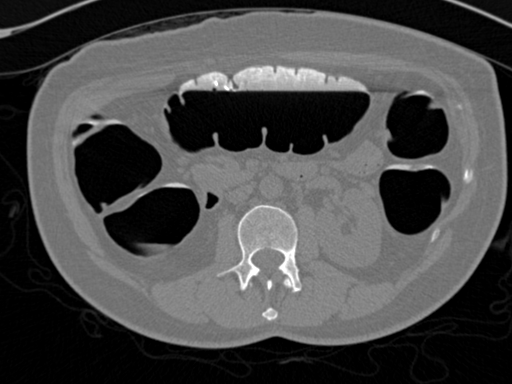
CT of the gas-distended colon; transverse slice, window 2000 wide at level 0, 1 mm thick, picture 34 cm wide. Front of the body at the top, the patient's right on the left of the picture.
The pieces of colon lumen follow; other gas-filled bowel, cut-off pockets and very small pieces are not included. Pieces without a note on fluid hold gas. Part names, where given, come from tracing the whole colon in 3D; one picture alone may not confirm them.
Boxes give (left top right bottom), outlines (x y x y ...) and points (x y), in pixels.
The fluid lies against the anterior wall of the bowel, so the patient is prone.
Height: about 9 cm above the iliac crests. Colon lumen: 6 pieces.
| Part | Side | Place | Width | Content |
| --- | --- | --- | --- | --- |
| transverse colon | on the patient's right | (74 120 96 134) | 0.6 cm | 35% of it is fluid, contrast-tagged, about 420 HU, up to 4 mm deep, fluid at (84 120 96 125) |
| transverse colon near the right colic (hepatic) flexure | on the patient's right | outline (107 120 120 121 150 145 160 158 160 168 144 185 139 183 110 203 101 201 97 212 79 185 75 149 104 129 103 122) | 4.5 cm | a little fluid, contrast-tagged, about 390 HU, up to 5 mm deep, fluid at (103 120 121 126) |
| ascending colon | on the patient's right | outline (167 183 184 184 195 197 198 215 190 230 175 243 135 241 132 244 139 253 120 245 108 232 105 217 126 210 141 197) | 3.6 cm | a little fluid, tagged bright, near 470 HU, up to 4 mm deep, fluid at (162 183 189 188) |
| transverse colon | across the midline | (165 65 368 153) | 5.0 cm | fluid fills about 25%, tagged (510 HU), up to 19 mm deep, fluid at (178 65 366 93) |
| descending colon | on the patient's left | (380 165 449 233) | 3.8 cm | 5% of it is fluid, tagged (400 HU), up to 5 mm deep, fluid at (386 165 435 171) |
| transverse colon | on the patient's left | (387 95 447 157) | 3.2 cm | gas |